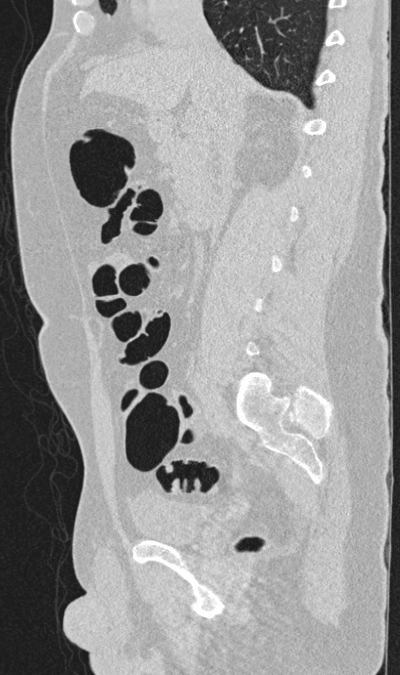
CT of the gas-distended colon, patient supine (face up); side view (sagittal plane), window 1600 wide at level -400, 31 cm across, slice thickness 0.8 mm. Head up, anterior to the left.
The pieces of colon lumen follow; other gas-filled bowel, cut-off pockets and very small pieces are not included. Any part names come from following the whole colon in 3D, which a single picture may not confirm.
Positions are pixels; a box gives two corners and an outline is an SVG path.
The plane lies 3 cm right of the midline. Colon lumen: 5 pieces.
1. Colon: x1=70 y1=130 x2=134 y2=206; 4.1 cm wide; gas only.
2. Colon: x1=122 y1=389 x2=136 y2=409; 0.7 cm wide; no fluid.
3. Colon: x1=126 y1=393 x2=178 y2=470; 4.0 cm wide; gas only.
4. Colon: outline M177 461H181V463L185 465L191 462H203L206 468L213 467L217 471V479L211 483V486L206 491H202V483L199 477L196 476L192 481L193 489L187 492L189 480L184 477L181 482V488L180 478L176 476L170 482L171 486L169 491H167L158 479L157 471L163 466L167 474L171 473L174 470L172 462Z; 1.3 cm wide; filled with gas.
5. Colon: x1=237 y1=538 x2=262 y2=550; 1.1 cm wide; no fluid.